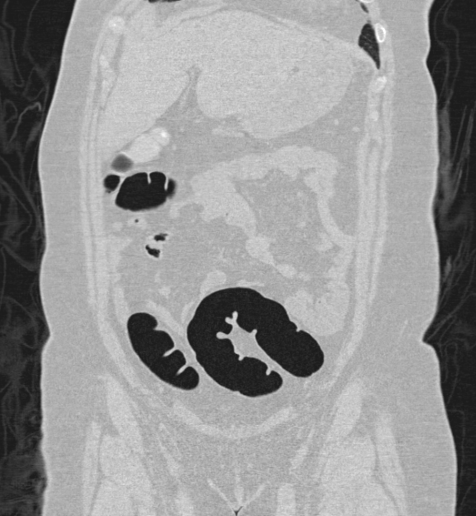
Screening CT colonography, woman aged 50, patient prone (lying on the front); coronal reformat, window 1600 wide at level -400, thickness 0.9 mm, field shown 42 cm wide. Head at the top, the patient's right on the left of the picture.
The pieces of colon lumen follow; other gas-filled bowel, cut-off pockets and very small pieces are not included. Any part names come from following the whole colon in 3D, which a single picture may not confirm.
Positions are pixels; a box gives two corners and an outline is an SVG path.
Colon lumen: 5 pieces.
| Part | Side | Place | Width | Content |
| --- | --- | --- | --- | --- |
| transverse colon | on the patient's right | x1=105 y1=176 x2=118 y2=189 | 1.1 cm | filled with gas |
| transverse colon near the right colic (hepatic) flexure | on the patient's right | outline M157 126H165L167 128V134L170 140L169 146L159 150L154 155L147 156L140 163L127 166L121 170L113 167L114 160L122 151L132 146L135 137L153 130Z | 2.2 cm | filled with fluid, untagged (90 HU) |
| transverse colon | on the patient's right | x1=116 y1=172 x2=173 y2=209 | 2.8 cm | gas only |
| sigmoid colon | on the patient's right | outline M137 313L148 314L156 323L152 329L168 335L172 347L165 350L162 356L167 357L178 350L184 363L175 374H180L188 367L194 369L197 374V383L194 387L186 389L166 381L140 358L133 347L128 329L130 317Z | 2.7 cm | filled with gas |
| sigmoid colon | across the midline | outline M227 288H249L279 304L295 331L301 330L315 340L322 352L320 366L305 376L283 368L258 343L256 328L248 331L239 325L235 309L231 317L224 318L231 326L229 332L219 330L215 337L228 339L239 361L246 357L264 363L265 375L274 371L281 383L277 389L252 396L214 379L197 359L187 332L202 300Z | 3.6 cm | filled with gas |